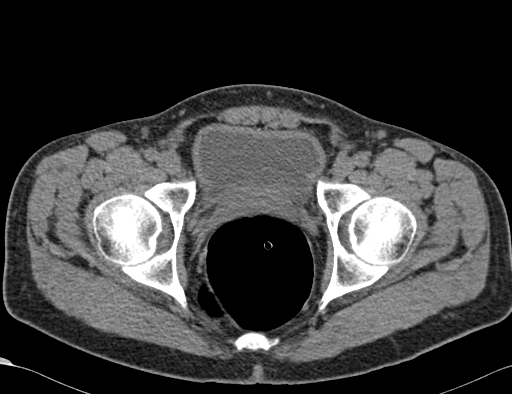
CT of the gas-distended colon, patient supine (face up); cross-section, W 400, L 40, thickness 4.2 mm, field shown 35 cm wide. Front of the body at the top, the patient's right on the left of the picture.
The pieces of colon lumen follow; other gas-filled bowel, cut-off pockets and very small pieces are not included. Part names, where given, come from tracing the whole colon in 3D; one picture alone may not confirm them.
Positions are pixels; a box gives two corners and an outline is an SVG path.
The slice lies about 15 cm below the iliac crests. One piece of colon lumen.
| Part | Side | Place | Width | Content |
| --- | --- | --- | --- | --- |
| rectum | near the midline | x1=208 y1=218 x2=311 y2=328 | 6.7 cm | gas-filled, no fluid |
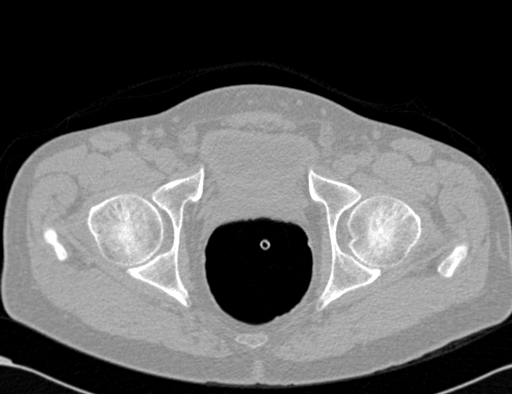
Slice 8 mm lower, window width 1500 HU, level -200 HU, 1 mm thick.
One piece of colon lumen.
| Part | Side | Place | Width | Content |
| --- | --- | --- | --- | --- |
| rectum | near the midline | x1=206 y1=219 x2=311 y2=323 | 6.7 cm | no fluid |
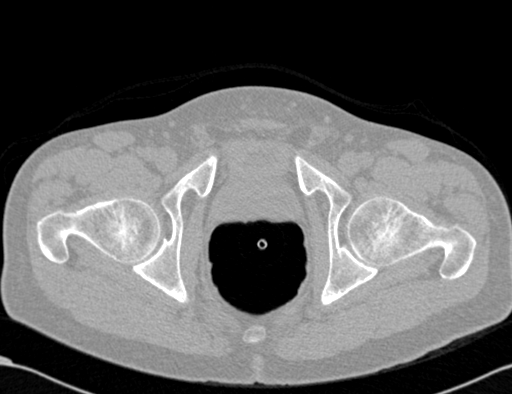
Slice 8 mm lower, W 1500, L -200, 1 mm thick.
Colon lumen: one piece.
| Part | Side | Place | Width | Content |
| --- | --- | --- | --- | --- |
| rectum | near the midline | x1=209 y1=221 x2=305 y2=313 | 6.0 cm | gas only |